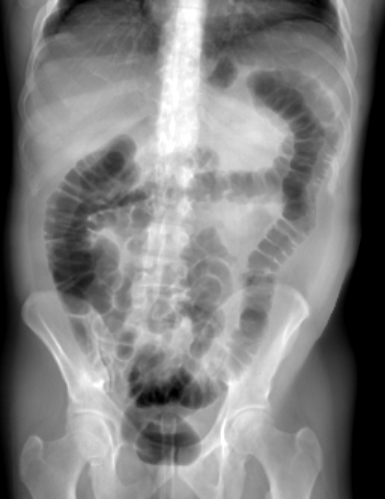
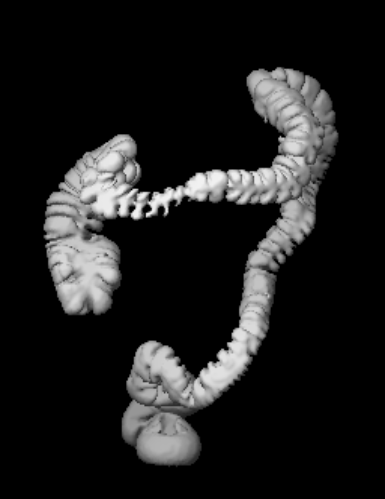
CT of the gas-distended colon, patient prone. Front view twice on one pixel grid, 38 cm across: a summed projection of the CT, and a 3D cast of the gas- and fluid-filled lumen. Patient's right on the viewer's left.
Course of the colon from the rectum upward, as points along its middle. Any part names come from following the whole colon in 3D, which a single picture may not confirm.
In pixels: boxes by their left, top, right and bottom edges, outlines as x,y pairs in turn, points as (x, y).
Rectum: (186, 457) -> (167, 439) -> (141, 420) -> (153, 405).
Rectosigmoid region: (153, 405) -> (186, 395) -> (163, 395).
Sigmoid colon: (163, 395) -> (142, 377) -> (159, 361) -> (183, 389) -> (206, 394) -> (229, 367) -> (240, 351).
Sigmoid-descending junction: (240, 351) -> (254, 322) -> (259, 297) -> (258, 278).
Descending colon: (258, 278) -> (276, 244) -> (299, 216) -> (296, 197) -> (308, 167) -> (317, 132) -> (299, 100).
Left colic (splenic) flexure: (299, 100) -> (270, 85) -> (282, 107).
Transverse colon: (282, 107) -> (302, 132) -> (289, 169) -> (261, 183) -> (223, 185) -> (187, 192) -> (150, 204) -> (111, 198) -> (108, 170).
Hepatic flexure: (108, 170) -> (119, 163) -> (95, 183).
Ascending colon: (95, 183) -> (74, 217).
Cecum-ascending junction: (74, 217) -> (76, 255).
Cecum: (76, 255) -> (88, 281).
Length along the centre, lowest rectum to cecum: 135 cm. Gas 1,350 mL, fluid under 10 mL. Widest in the cecum, 3.8 cm. The splenic flexure is 20 cm and the hepatic flexure 12 cm above the top of the iliac crests.